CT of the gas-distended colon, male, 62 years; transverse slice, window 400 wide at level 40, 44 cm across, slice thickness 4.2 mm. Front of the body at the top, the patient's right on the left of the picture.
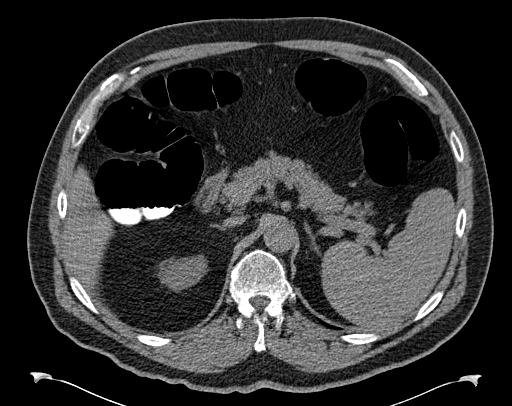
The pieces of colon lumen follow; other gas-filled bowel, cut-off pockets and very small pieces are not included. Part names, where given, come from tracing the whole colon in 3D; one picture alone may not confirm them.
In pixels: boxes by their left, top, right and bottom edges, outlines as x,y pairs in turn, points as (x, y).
Patient supine (lying on the back): fluid settles along the posterior wall.
Height: about 16 cm above the iliac crests. The open lumen of the colon shows in 9 places.
1. Ascending colon near the right colic (hepatic) flexure, on the patient's right: outline (188,137,192,140,189,144,198,147,202,167,187,199,173,202,173,209,165,216,141,217,132,224,118,222,108,209,111,205,96,190,101,167,118,160,139,168,141,163,151,161,164,171,168,162,162,153); 4.5 cm wide; fluid fills about 15%, contrast-tagged, about 410 HU, up to 18 mm deep, fluid at (l=108, t=204, r=174, b=224).
2. Right colic (hepatic) flexure, on the patient's right: outline (123,99,129,100,128,108,133,113,140,108,146,113,146,119,149,122,153,120,153,122,132,146,121,150,103,142,99,137,97,126,108,108); 3.5 cm wide; no fluid.
3. Right colic (hepatic) flexure, on the patient's right: outline (162,124,166,124,170,129,169,131,147,149,139,150,152,132); 0.9 cm wide; gas only.
4. Transverse colon near the right colic (hepatic) flexure, on the patient's right: (l=144, t=78, r=167, b=103); 1.7 cm wide; no fluid.
5. Right colic (hepatic) flexure, on the patient's right: (l=156, t=129, r=181, b=149); 0.7 cm wide; gas only.
6. Transverse colon, on the patient's right: (l=168, t=70, r=215, b=108); 3.2 cm wide; gas-filled, no fluid.
7. Transverse colon, on the patient's right: (l=214, t=73, r=239, b=103); 2.1 cm wide; filled with gas.
8. Transverse colon, on the patient's left: (l=296, t=60, r=364, b=112); 4.1 cm wide; gas only.
9. Descending colon, on the patient's left: outline (396,97,410,101,425,115,435,136,436,147,430,156,416,152,396,114,394,118,404,139,405,156,401,176,387,183,374,177,368,169,362,126,372,108); 3.5 cm wide; filled with gas.
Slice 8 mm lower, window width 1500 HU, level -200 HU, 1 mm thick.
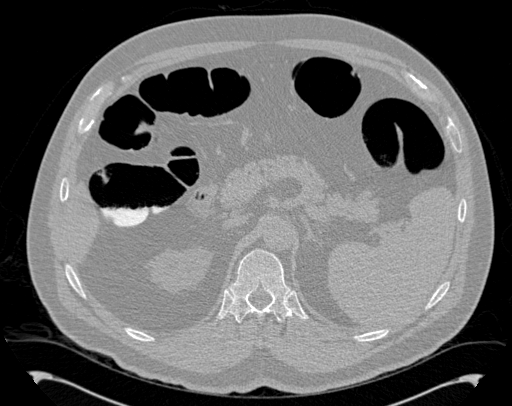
Colon lumen: 7 pieces.
1. Ascending colon, on the patient's right: (l=89, t=163, r=185, b=226); 4.5 cm wide; 20% of it is fluid, tagged bright, near 400 HU, up to 20 mm deep, fluid at (l=100, t=204, r=166, b=226).
2. Right colic (hepatic) flexure, on the patient's right: (l=99, t=95, r=154, b=149); 2.9 cm wide; filled with gas.
3. Transverse colon near the right colic (hepatic) flexure, on the patient's right: (l=139, t=68, r=249, b=116); 3.7 cm wide; filled with gas.
4. Ascending colon near the right colic (hepatic) flexure, on the patient's right: (l=168, t=159, r=198, b=185); 1.7 cm wide; filled with gas.
5. Ascending colon near the right colic (hepatic) flexure, on the patient's right: (l=171, t=147, r=194, b=155); 0.6 cm wide; no fluid.
6. Transverse colon, on the patient's left: (l=293, t=58, r=360, b=117); 4.5 cm wide; no fluid.
7. Descending colon, on the patient's left: (l=362, t=98, r=443, b=172); 3.4 cm wide; no fluid.
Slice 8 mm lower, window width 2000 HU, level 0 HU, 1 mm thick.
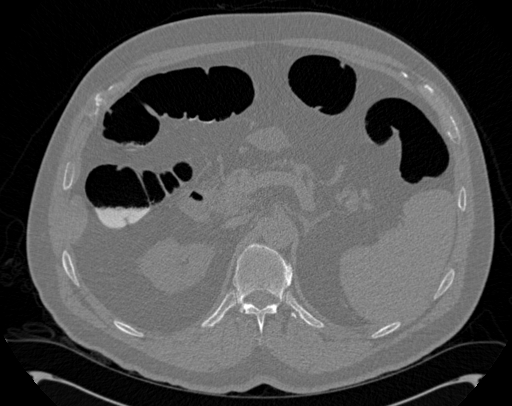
7 separate pieces of colon lumen.
1. Ascending colon, on the patient's right: (l=86, t=165, r=148, b=228); 4.4 cm wide; about 30% fluid, tagged (420 HU), up to 21 mm deep, fluid at (l=95, t=205, r=148, b=228).
2. Transverse colon running into the right colic (hepatic) flexure, on the patient's right: outline (220,66,236,68,251,81,252,100,240,112,233,110,218,120,203,120,198,114,187,117,186,111,181,117,173,117,167,112,159,114,142,102,158,121,158,129,150,140,119,142,104,135,105,114,110,115,111,107,142,80,190,68,200,68,207,75,210,68); 3.9 cm wide; gas-filled, no fluid.
3. Ascending colon, on the patient's right: outline (145,171,149,171,155,175,155,178,164,193,163,197,157,201,155,201,154,198,150,200,143,181,143,173); 1.2 cm wide; filled with gas.
4. Ascending colon, on the patient's right: outline (167,172,169,172,176,179,178,184,177,186,173,186,170,192,166,188,160,176,161,174,164,175); 1.1 cm wide; gas-filled, no fluid.
5. Ascending colon near the right colic (hepatic) flexure, on the patient's right: (l=174, t=163, r=191, b=180); 1.3 cm wide; gas only.
6. Transverse colon, on the patient's left: (l=288, t=55, r=355, b=114); 4.2 cm wide; no fluid.
7. Descending colon, on the patient's left: outline (389,98,404,100,417,108,442,139,448,159,439,174,423,175,416,182,406,180,400,170,400,131,391,124,391,134,380,142,373,140,367,132,368,111,380,100); 3.8 cm wide; gas only.